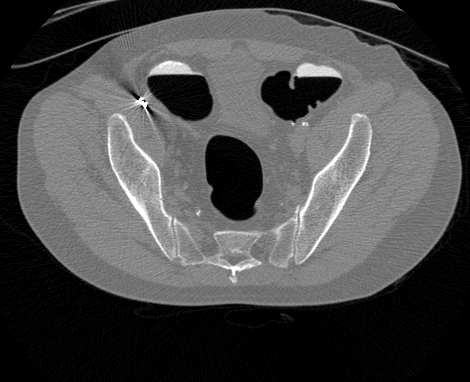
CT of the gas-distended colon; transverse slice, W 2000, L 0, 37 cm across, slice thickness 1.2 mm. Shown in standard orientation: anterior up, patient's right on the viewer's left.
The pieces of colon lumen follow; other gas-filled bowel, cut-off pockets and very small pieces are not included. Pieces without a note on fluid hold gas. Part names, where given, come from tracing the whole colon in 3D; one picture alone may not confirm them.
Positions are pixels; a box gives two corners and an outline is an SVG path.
Position: prone (lying on the front), as the fluid layers on the anterior side.
Height: about 10 cm below the top of the iliac crests. The open lumen of the colon shows in 3 places.
Loop of colon, on the patient's right, at x1=148 y1=60 x2=211 y2=119: 3.6 cm wide, about 20% fluid, tagged (700 HU), up to 13 mm deep, fluid at x1=149 y1=60 x2=202 y2=76. Loop of colon, near the midline, at x1=206 y1=136 x2=261 y2=219: 4.2 cm wide. Loop of colon, on the patient's left, at outline M304 63L336 70L341 76L340 83L325 99H316L314 107L308 104L307 112L302 116L294 121L291 118L285 119L262 98L263 83L268 77L287 71V84L293 90L297 69Z: 2.8 cm wide, 20% of it is fluid, tagged (700 HU), up to 13 mm deep, fluid at x1=295 y1=63 x2=341 y2=79.